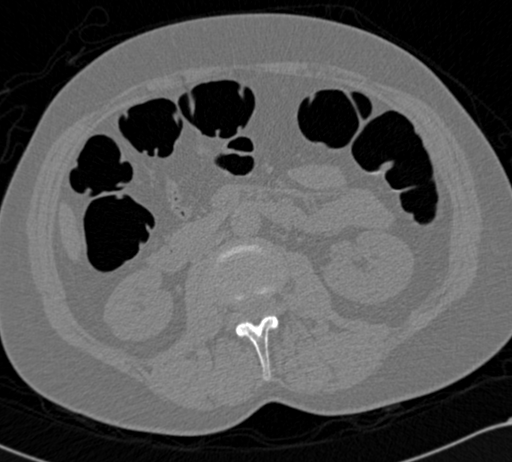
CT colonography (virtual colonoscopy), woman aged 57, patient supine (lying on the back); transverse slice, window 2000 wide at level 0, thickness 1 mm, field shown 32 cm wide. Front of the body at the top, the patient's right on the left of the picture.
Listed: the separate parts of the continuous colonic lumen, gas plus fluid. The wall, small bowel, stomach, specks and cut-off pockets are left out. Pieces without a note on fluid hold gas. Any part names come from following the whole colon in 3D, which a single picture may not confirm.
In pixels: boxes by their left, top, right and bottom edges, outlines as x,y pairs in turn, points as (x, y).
Level: about 6 cm above the iliac crests. The open lumen of the colon shows in 7 places.
1. Hepatic flexure, on the patient's right: outline (97,135,105,136,115,144,119,152,118,162,129,164,131,177,127,181,118,181,115,186,119,189,102,190,92,195,93,190,89,186,82,192,75,190,70,181,70,174,78,167,78,158,88,140); 2.6 cm wide.
2. Hepatic flexure running into the ascending colon, on the patient's right: (l=84, t=196, r=153, b=270); 3.5 cm wide.
3. Transverse colon, on the patient's right: (l=119, t=99, r=181, b=156); 2.8 cm wide.
4. Transverse colon, near the midline: (l=179, t=81, r=253, b=137); 2.8 cm wide.
5. Transverse colon, on the patient's left: (l=298, t=90, r=357, b=147); 3.0 cm wide.
6. Descending colon near the splenic flexure, on the patient's left: outline (389,111,403,116,411,124,431,166,429,180,434,184,436,201,434,214,426,222,418,221,414,213,402,205,401,194,417,186,394,188,387,180,386,174,395,163,393,159,368,170,353,154,354,142,365,127); 2.9 cm wide.
7. Transverse colon, on the patient's left: (l=353, t=92, r=370, b=117); 0.8 cm wide.